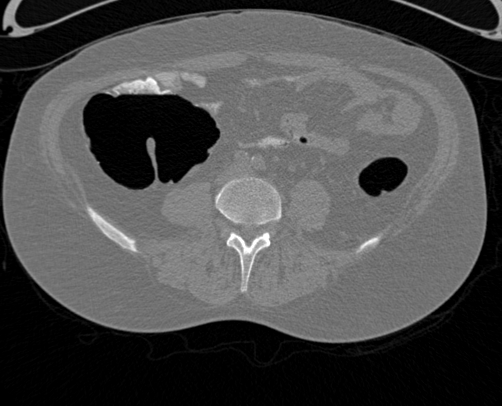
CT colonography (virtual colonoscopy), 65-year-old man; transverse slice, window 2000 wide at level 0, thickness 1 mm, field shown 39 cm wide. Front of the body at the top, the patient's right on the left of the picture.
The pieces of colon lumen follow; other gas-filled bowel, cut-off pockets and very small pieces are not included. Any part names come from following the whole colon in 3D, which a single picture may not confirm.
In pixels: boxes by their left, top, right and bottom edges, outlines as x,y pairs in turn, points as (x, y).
The fluid lies against the front wall of the bowel, so the patient is prone.
Height: at the iliac crests. Colon lumen: 2 pieces.
| Part | Side | Place | Width | Content |
| --- | --- | --- | --- | --- |
| cecum near the ascending colon | on the patient's right | (l=83, t=83, r=219, b=188) | 5.1 cm | 5% of it is fluid, tagged (440 HU), up to 12 mm deep, fluid at (l=105, t=83, r=176, b=97) |
| descending colon near the sigmoid colon | on the patient's left | (l=359, t=158, r=406, b=195) | 2.4 cm | gas-filled, no fluid |